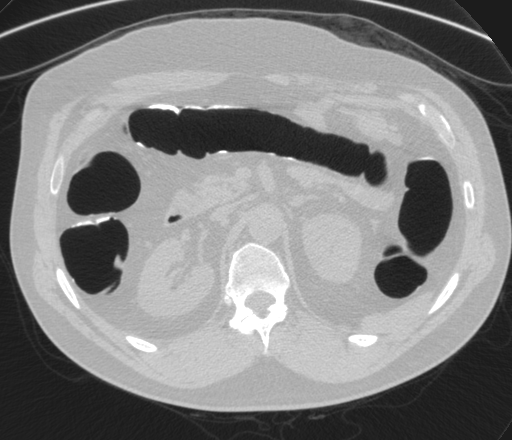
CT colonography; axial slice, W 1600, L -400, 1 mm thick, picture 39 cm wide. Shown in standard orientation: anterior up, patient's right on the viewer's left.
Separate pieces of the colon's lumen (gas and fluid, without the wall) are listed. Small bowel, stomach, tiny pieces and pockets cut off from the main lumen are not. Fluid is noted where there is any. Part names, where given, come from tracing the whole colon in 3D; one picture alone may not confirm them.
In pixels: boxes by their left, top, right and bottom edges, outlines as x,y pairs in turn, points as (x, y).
Position: prone, as the fluid layers on the anterior side.
Level: about 14 cm above the iliac crests. The open lumen of the colon shows in 5 places.
Colonic loop, on the patient's right, at (l=60, t=218, r=127, b=293): 3.9 cm wide, gas-filled; some tagged residue lies along the wall. Colonic loop, on the patient's right, at (l=68, t=152, r=139, b=214): 4.0 cm wide. Colonic loop, across the midline, at outline (155,104,174,105,181,112,187,105,198,105,204,108,203,112,210,105,265,112,318,134,365,145,370,155,378,153,383,158,385,174,378,183,371,183,363,170,348,174,312,160,256,149,218,149,206,151,201,157,179,148,168,153,136,141,130,130,130,116): 3.4 cm wide, fluid fills about 5%, tagged bright, near 650 HU, up to 8 mm deep, fluid at (l=146, t=104, r=180, b=114), (l=185, t=105, r=204, b=110) and (l=207, t=105, r=233, b=111). Colonic loop, on the patient's left, at (l=375, t=256, r=426, b=297): 3.0 cm wide. Colonic loop, on the patient's left, at (l=399, t=161, r=451, b=254): 3.8 cm wide.
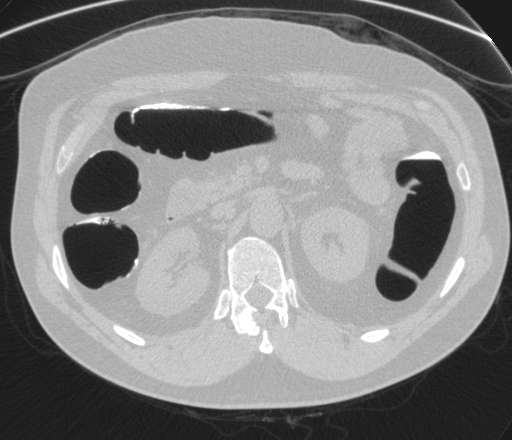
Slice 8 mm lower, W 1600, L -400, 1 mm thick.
The open lumen of the colon shows in 5 places.
Colonic loop, on the patient's right, at (l=64, t=224, r=137, b=287): 4.3 cm wide, gas-filled; some tagged residue lies along the wall. Colonic loop, on the patient's right, at (l=72, t=151, r=138, b=212): 4.3 cm wide. Colonic loop, on the patient's right, at (l=115, t=103, r=271, b=159): 3.8 cm wide, fluid fills about 10%, contrast-tagged, about 380 HU, up to 8 mm deep, fluid at (l=134, t=103, r=205, b=113). Colonic loop, on the patient's left, at (l=376, t=267, r=415, b=299): 1.9 cm wide. Colonic loop, on the patient's left, at (l=389, t=161, r=453, b=277): 4.0 cm wide, gas, with bright residue at its wall.
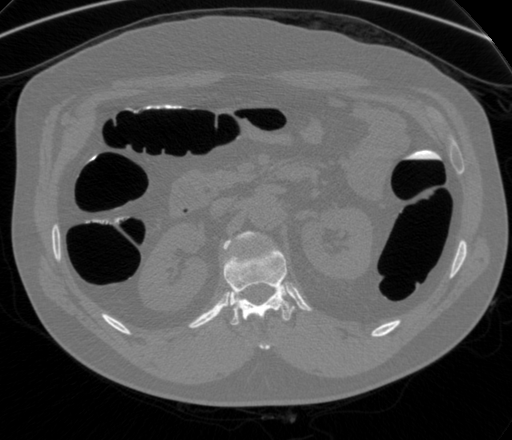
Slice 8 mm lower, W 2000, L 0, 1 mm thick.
6 separate pieces of colon lumen.
Colonic loop, on the patient's right, at (l=67, t=224, r=139, b=283): 4.3 cm wide, gas, with bright residue at its wall. Colonic loop, on the patient's right, at (l=75, t=153, r=147, b=211): 3.9 cm wide. Colonic loop, on the patient's right, at (l=103, t=104, r=238, b=155): 3.4 cm wide, fluid fills about 5%, contrast-tagged, about 350 HU, up to 6 mm deep, fluid at (l=144, t=104, r=183, b=111). Colonic loop, on the patient's right, at outline (129,219,139,221,143,226,143,236,140,242,136,241,121,226,122,223): 1.2 cm wide. Colonic loop, on the patient's left, at outline (438,189,445,190,451,200,440,253,423,280,414,281,410,293,391,299,380,288,385,278,378,268,381,255,404,209,428,200): 4.0 cm wide. Colonic loop, on the patient's left, at (l=392, t=161, r=444, b=198): 2.5 cm wide, gas, with bright residue at its wall.